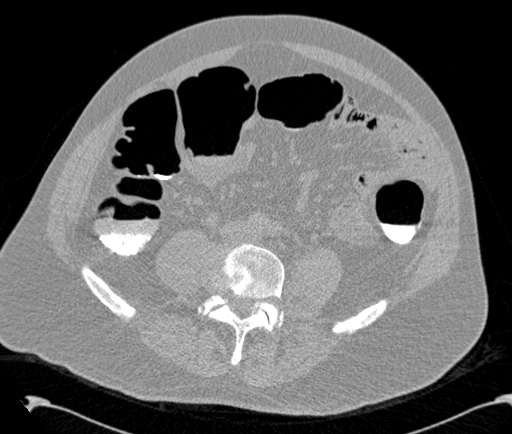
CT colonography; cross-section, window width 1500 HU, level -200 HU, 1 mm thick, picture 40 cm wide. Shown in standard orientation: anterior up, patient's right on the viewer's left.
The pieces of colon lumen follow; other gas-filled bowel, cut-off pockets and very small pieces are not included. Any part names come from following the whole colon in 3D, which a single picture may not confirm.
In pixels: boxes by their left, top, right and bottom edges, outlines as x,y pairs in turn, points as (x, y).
Position: supine, as the fluid layers on the back side.
Height: at the top of the iliac crests. Colon lumen: 6 pieces.
| Part | Side | Place | Width | Content |
| --- | --- | --- | --- | --- |
| ascending colon near the right colic (hepatic) flexure | on the patient's right | (l=99, t=198, r=159, b=255) | 3.3 cm | about 70% fluid, tagged (890 HU), up to 31 mm deep, fluid at (l=99, t=216, r=158, b=255) |
| ascending colon near the cecum | on the patient's right | (l=112, t=89, r=179, b=179) | 3.5 cm | under 5% fluid, tagged bright, near 1330 HU, up to 5 mm deep, fluid at (l=155, t=173, r=171, b=179) |
| ascending colon | on the patient's right | (l=118, t=177, r=161, b=199) | 1.5 cm | filled with gas |
| cecum | on the patient's right | (l=177, t=67, r=255, b=165) | 5.1 cm | fluid fills about 5%, not tagged, about 90 HU, fluid at (l=186, t=147, r=231, b=165) |
| transverse colon | on the patient's left | (l=258, t=74, r=342, b=130) | 3.8 cm | no fluid |
| sigmoid-descending junction | on the patient's left | (l=376, t=181, r=422, b=243) | 3.5 cm | about 25% fluid, tagged bright, near 850 HU, up to 18 mm deep, fluid at (l=380, t=221, r=418, b=243) |
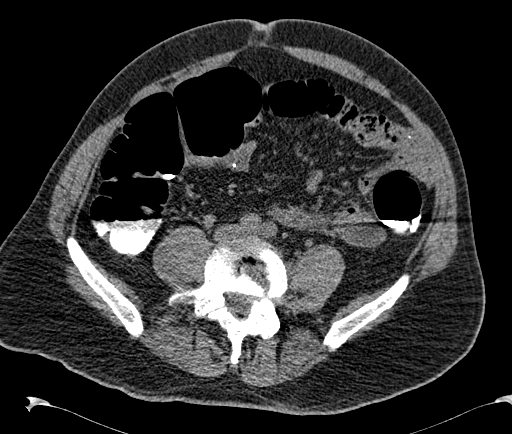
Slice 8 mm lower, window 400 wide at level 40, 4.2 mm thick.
4 separate pieces of colon lumen.
| Part | Side | Place | Width | Content |
| --- | --- | --- | --- | --- |
| ascending colon near the cecum | on the patient's right | outline (158,94,172,101,182,162,171,178,160,169,128,173,166,186,159,208,128,203,141,219,157,220,143,249,128,254,115,249,108,234,97,233,91,210,99,198,115,199,102,187,120,177,106,178,102,166,109,152,119,153,112,147,115,139,130,139,124,131,134,123,126,120,128,114) | 3.8 cm | fluid fills about 20%, tagged (840 HU), up to 30 mm deep, fluid at (l=164, t=173, r=174, b=178) and (l=91, t=217, r=157, b=254) |
| cecum | on the patient's right | (l=175, t=68, r=259, b=155) | 5.1 cm | gas-filled, no fluid |
| transverse colon | on the patient's left | (l=269, t=82, r=327, b=114) | 2.4 cm | no fluid |
| sigmoid-descending junction | on the patient's left | (l=374, t=176, r=419, b=230) | 2.9 cm | about 20% fluid, contrast-tagged, about 1000 HU, up to 13 mm deep, fluid at (l=381, t=214, r=419, b=230) |
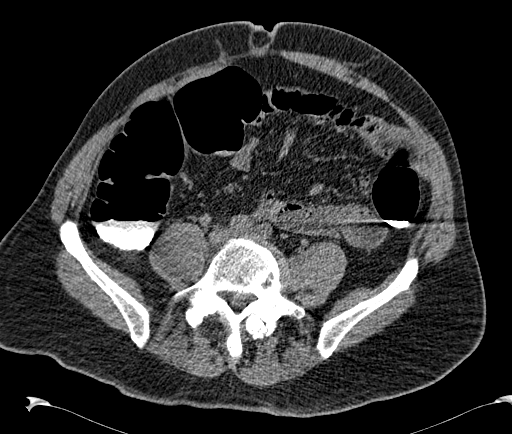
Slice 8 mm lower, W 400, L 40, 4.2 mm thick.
3 separate pieces of colon lumen.
| Part | Side | Place | Width | Content |
| --- | --- | --- | --- | --- |
| ascending colon near the cecum | on the patient's right | outline (151,102,172,115,182,157,174,173,161,170,141,175,145,181,167,181,164,210,154,211,160,216,147,245,141,249,122,248,103,239,93,223,94,202,98,200,107,206,111,202,98,194,99,186,116,184,110,175,100,177,100,167,108,151,117,152,111,147,113,141,121,134,129,137,126,126,133,120,133,114) | 4.2 cm | 20% of it is fluid, tagged (980 HU), up to 27 mm deep, fluid at (l=93, t=216, r=157, b=249) |
| cecum | on the patient's right | (l=175, t=67, r=261, b=151) | 4.8 cm | gas only |
| sigmoid-descending junction | on the patient's left | (l=373, t=167, r=417, b=226) | 3.4 cm | fluid fills about 10%, tagged (1190 HU), up to 7 mm deep, fluid at (l=385, t=218, r=408, b=226) |